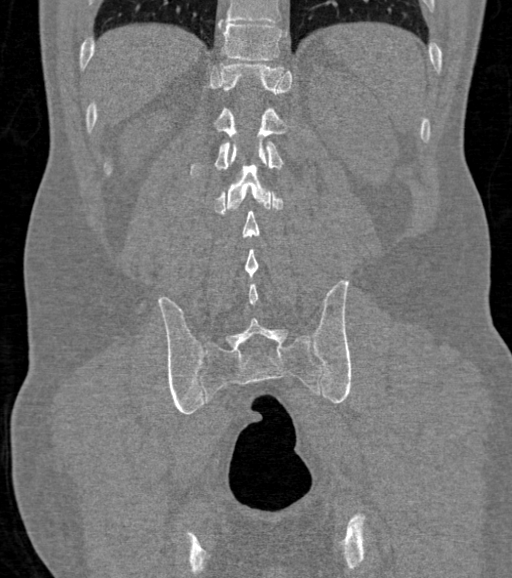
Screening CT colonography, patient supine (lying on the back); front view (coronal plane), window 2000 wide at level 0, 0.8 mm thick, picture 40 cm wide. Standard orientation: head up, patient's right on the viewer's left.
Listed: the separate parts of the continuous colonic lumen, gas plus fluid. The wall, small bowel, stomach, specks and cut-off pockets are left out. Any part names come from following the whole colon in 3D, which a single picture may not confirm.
Positions are pixels; a box gives two corners and an outline is an SVG path.
One piece of colon lumen.
1. Rectum near the sigmoid colon, near the midline: x1=229 y1=396 x2=310 y2=510; 5.5 cm wide; gas only.